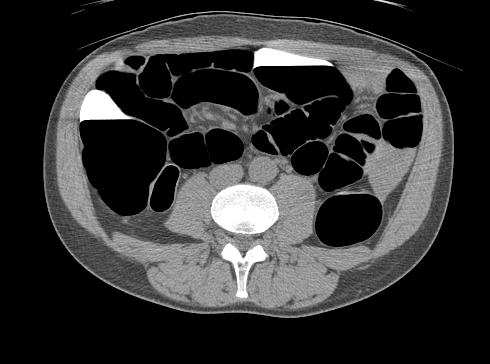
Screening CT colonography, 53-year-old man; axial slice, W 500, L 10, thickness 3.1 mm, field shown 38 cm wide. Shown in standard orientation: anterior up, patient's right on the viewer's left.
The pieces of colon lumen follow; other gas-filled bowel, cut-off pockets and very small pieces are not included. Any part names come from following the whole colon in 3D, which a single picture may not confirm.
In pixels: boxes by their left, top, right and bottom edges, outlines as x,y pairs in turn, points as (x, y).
Position: prone (face down), as the fluid layers on the front side.
The slice lies about 1 cm above the top of the iliac crests. Colon lumen: 4 pieces.
1. Colon, on the patient's right: (l=81, t=91, r=165, b=213); 5.5 cm wide; 15% of it is fluid, tagged bright, near 1000 HU, up to 25 mm deep, fluid at (l=81, t=91, r=128, b=122).
2. Colon, near the midline: (l=173, t=71, r=256, b=112); 2.5 cm wide; filled with gas.
3. Colon, on the patient's left: outline (262,49,329,63,343,79,350,98,345,101,341,93,335,90,298,102,289,92,267,86,255,72,257,54); 3.2 cm wide; 30% of it is fluid, contrast-tagged, about 890 HU, up to 15 mm deep, fluid at (l=255, t=49, r=331, b=67).
4. Colon, on the patient's left: (l=316, t=195, r=380, b=245); 3.7 cm wide; no fluid.